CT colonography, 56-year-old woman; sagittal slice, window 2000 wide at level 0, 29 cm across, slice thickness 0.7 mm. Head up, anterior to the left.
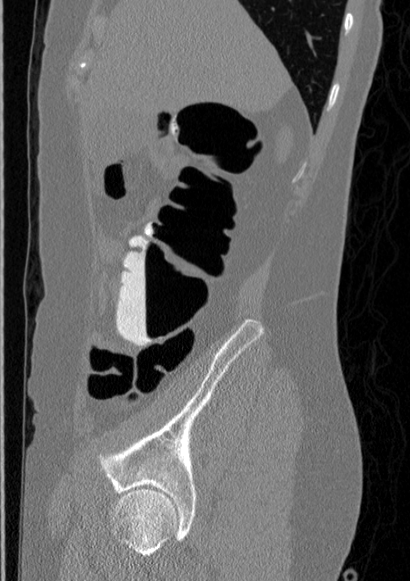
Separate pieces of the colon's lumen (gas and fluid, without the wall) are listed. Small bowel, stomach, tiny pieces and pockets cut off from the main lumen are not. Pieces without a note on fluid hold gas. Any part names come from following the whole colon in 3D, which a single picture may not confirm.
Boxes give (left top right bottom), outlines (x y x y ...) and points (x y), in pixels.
Position: prone (lying on the front), as the fluid layers on the anterior side.
The plane lies 8 cm right of the midline. 3 separate pieces of colon lumen.
| Part | Place | Width | Content |
| --- | --- | --- | --- |
| cecum | (116 243 207 339) | 5.0 cm | 40% of it is fluid, tagged (680 HU), up to 25 mm deep, fluid at (116 243 150 339) |
| ascending colon near the cecum | outline (186 167 195 168 214 182 221 183 217 178 220 177 230 185 235 209 231 216 233 225 222 229 229 240 226 253 219 255 222 270 216 275 187 261 156 235 149 237 145 232 149 223 164 224 159 218 163 207 186 208 170 198 175 188 190 187 179 179) | 3.7 cm | a little fluid, contrast-tagged, about 750 HU, up to 8 mm deep, fluid at (145 223 156 237) |
| right colic (hepatic) flexure | (177 103 260 172) | 3.6 cm | gas-filled; some tagged residue lies along the wall |